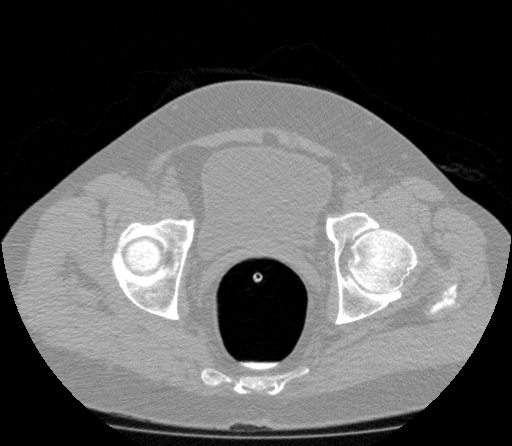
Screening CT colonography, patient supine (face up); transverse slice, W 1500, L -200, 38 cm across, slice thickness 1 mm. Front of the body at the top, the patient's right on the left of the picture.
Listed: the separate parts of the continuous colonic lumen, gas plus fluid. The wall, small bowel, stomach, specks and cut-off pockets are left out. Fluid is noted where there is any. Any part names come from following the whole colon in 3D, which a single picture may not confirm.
In pixels: boxes by their left, top, right and bottom edges, outlines as x,y pairs in turn, points as (x, y).
Level: about 14 cm below the iliac crests. The open lumen of the colon shows in one place.
1. Rectum, near the midline: (l=218, t=259, r=306, b=360); 6.5 cm wide; gas-filled; some tagged residue lies along the wall.